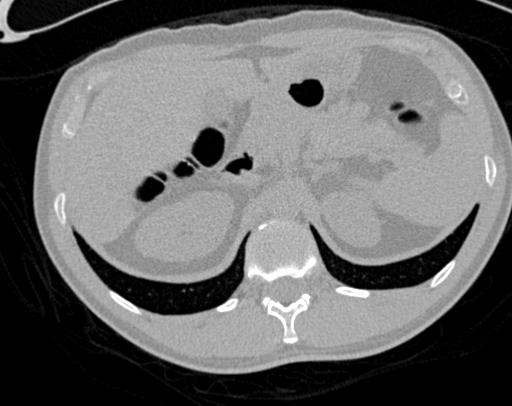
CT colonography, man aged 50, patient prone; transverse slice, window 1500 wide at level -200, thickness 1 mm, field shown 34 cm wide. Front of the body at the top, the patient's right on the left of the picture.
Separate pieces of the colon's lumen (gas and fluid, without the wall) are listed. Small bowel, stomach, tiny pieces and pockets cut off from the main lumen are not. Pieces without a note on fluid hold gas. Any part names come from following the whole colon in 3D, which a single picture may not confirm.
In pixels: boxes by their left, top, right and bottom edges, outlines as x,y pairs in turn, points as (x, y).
Level: about 14 cm above the iliac crests. Colon lumen: 3 pieces.
1. Hepatic flexure, on the patient's right: (l=138, t=178, r=163, b=200); 1.1 cm wide.
2. Transverse colon running into the hepatic flexure, on the patient's right: (l=174, t=162, r=192, b=175); 0.8 cm wide.
3. Transverse colon near the hepatic flexure, on the patient's right: (l=193, t=129, r=223, b=165); 1.9 cm wide.